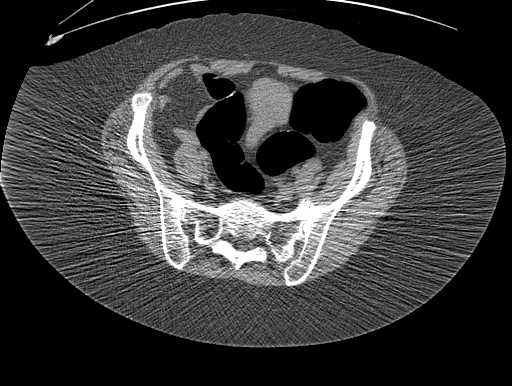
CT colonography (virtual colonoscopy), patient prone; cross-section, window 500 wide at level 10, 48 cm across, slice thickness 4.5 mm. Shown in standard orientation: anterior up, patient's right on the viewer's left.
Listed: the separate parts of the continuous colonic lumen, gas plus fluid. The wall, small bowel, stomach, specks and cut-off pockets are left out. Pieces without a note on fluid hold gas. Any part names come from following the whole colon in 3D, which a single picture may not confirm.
Positions are pixels; a box gives two corners and an outline is an SVG path.
The slice lies about 6 cm below the iliac crests. Colon lumen: 3 pieces.
Colon, near the midline, at outline M234 95L241 107L242 128L236 140L228 134L222 140L241 153L242 159L237 166H247L261 179V188L258 190L237 189L226 184L215 168L210 150L201 142L197 133L198 125L207 112L217 103Z: 3.1 cm wide. Colon, on the patient's left, at x1=257 y1=132 x2=312 y2=174: 3.2 cm wide. Colon, on the patient's left, at x1=292 y1=80 x2=362 y2=141: 4.3 cm wide.
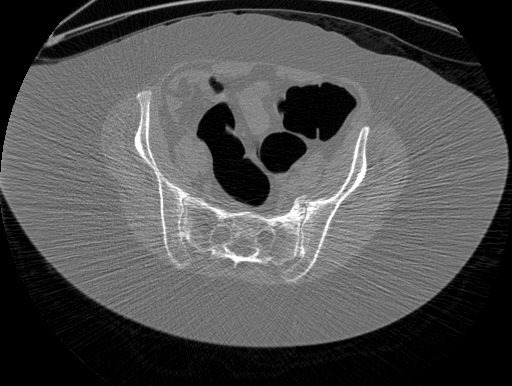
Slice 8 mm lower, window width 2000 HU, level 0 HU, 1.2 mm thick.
3 separate pieces of colon lumen.
Colon, near the midline, at outline M223 103L229 109L234 125L232 127L226 123L225 132L241 143L244 150L241 158L248 159L267 178L268 193L260 204L238 200L235 198L238 199L237 196L225 190L215 176L211 150L197 134L208 110Z: 3.5 cm wide. Colon, on the patient's left, at x1=260 y1=132 x2=305 y2=171: 3.4 cm wide. Colon, on the patient's left, at x1=278 y1=83 x2=355 y2=140: 4.0 cm wide.
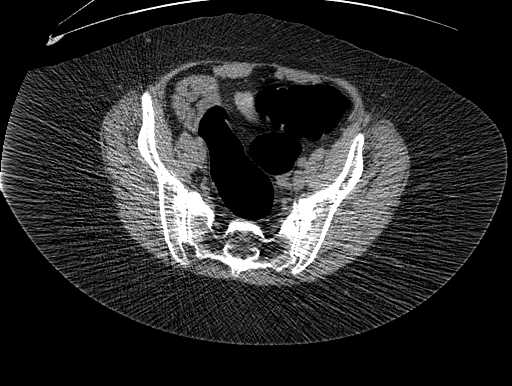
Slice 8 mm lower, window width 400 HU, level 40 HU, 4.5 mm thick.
Colon lumen: 3 pieces.
Colon, near the midline, at outline M213 108L223 111L222 120L240 144L242 154L270 182V205L257 217L245 216L233 209L213 179L210 148L200 133L204 116Z: 4.3 cm wide. Colon, near the midline, at x1=250 y1=134 x2=300 y2=172: 3.4 cm wide. Colon, on the patient's left, at x1=260 y1=86 x2=347 y2=138: 4.4 cm wide.